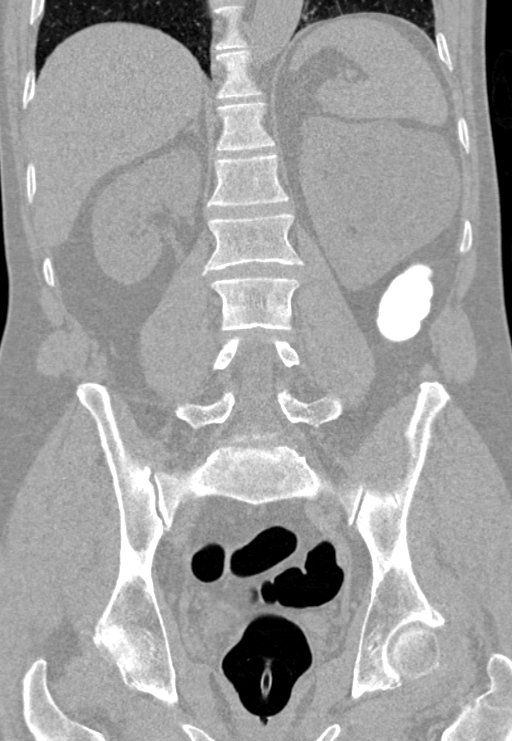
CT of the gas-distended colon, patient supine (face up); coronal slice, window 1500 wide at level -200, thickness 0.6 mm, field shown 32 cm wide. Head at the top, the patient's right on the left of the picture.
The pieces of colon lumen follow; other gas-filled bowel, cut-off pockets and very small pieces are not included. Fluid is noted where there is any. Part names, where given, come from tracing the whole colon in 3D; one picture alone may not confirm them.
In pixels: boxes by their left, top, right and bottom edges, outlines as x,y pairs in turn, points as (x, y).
The open lumen of the colon shows in 5 places.
1. Loop of colon, on the patient's right: (l=192, t=546, r=223, b=581); 1.9 cm wide.
2. Rectum, near the midline: outline (264,616,295,625,310,654,309,666,295,679,286,703,278,712,265,716,265,722,245,707,223,668,224,659,249,625); 4.3 cm wide.
3. Loop of colon, near the midline: outline (275,527,288,530,295,537,295,546,291,553,260,572,245,576,235,573,231,568,231,560,235,552,247,546,260,533); 2.0 cm wide.
4. Loop of colon, on the patient's left: outline (323,542,332,546,335,564,342,573,340,586,331,599,318,605,305,606,284,605,277,599,264,599,264,584,273,584,275,578,284,571,296,568,305,575,309,552); 2.2 cm wide.
5. Loop of colon, on the patient's left: (l=377, t=265, r=432, b=341); 2.4 cm wide; filled with fluid, contrast-tagged, about 810 HU.